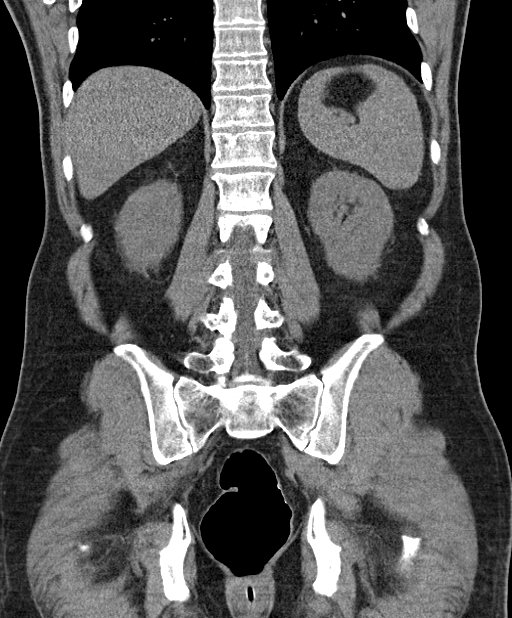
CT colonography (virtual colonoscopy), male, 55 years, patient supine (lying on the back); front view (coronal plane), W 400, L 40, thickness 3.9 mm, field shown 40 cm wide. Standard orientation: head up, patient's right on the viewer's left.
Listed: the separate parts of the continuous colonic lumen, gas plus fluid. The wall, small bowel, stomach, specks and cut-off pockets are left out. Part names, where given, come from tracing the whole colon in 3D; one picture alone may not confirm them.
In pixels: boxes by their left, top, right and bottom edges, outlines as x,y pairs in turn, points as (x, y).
Colon lumen: one piece.
Rectum, near the midline, at (l=202, t=452, r=290, b=573): 5.8 cm wide, filled with gas.